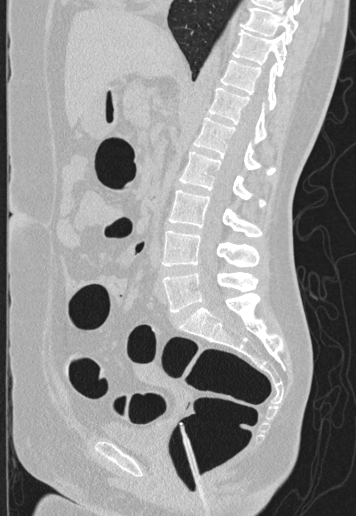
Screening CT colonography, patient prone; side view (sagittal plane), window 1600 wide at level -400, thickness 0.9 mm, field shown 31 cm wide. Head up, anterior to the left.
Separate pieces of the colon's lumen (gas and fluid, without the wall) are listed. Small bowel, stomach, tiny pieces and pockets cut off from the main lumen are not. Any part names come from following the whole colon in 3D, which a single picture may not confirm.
Positions are pixels; a box gives two corners and an outline is an SVG path.
The plane lies in the midline. 10 separate pieces of colon lumen.
Sigmoid colon at x1=65 y1=284 x2=109 y2=328: 3.4 cm wide, almost all gas. Sigmoid colon at x1=65 y1=359 x2=107 y2=398: 2.5 cm wide, under 5% fluid, tagged (220 HU), up to 4 mm deep, fluid at x1=65 y1=363 x2=69 y2=371. Transverse colon at x1=95 y1=138 x2=135 y2=188: 3.3 cm wide, filled with gas. Sigmoid colon at x1=114 y1=397 x2=125 y2=414: 0.9 cm wide, gas only. Sigmoid colon at x1=128 y1=325 x2=155 y2=362: 2.4 cm wide, gas-filled, no fluid. Sigmoid colon at x1=129 y1=393 x2=165 y2=423: 2.3 cm wide, gas only. Sigmoid colon at x1=162 y1=338 x2=197 y2=377: 2.5 cm wide, no fluid. Rectum at outline M177 426L181 436V443L185 452L188 467L194 483V490H191L180 477L170 453V440Z: 1.3 cm wide, gas, with bright residue at its wall. Rectum at outline M201 398L228 400L252 408L257 414L254 424H238L242 430L250 432L246 445L201 473L191 440L181 421L196 413L194 403Z: 4.4 cm wide, gas, with bright residue at its wall. Upper rectum or lowest sigmoid colon at outline M207 349L223 351L243 360L268 380L269 394L262 401L252 403L223 392L198 389L188 383L186 378Z: 3.6 cm wide, filled with gas.